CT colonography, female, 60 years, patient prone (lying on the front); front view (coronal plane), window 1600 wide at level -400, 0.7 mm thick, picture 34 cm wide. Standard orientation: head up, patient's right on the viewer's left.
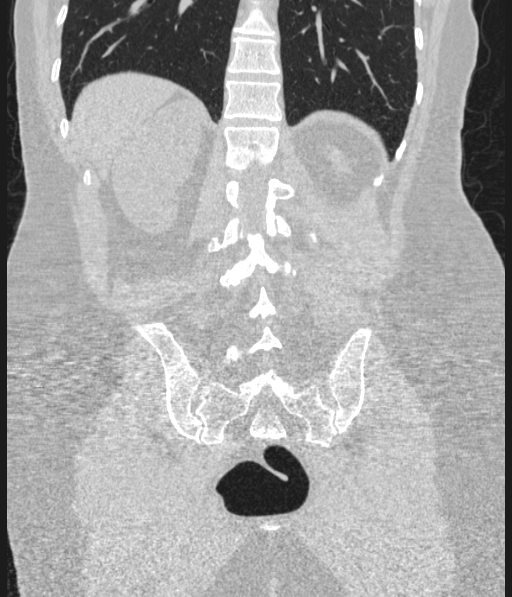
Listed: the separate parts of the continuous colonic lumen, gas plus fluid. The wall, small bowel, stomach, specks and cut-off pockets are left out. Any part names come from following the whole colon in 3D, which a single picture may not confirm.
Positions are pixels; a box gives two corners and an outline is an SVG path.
One piece of colon lumen.
Rectum near the sigmoid colon, near the midline, at x1=216 y1=446 x2=308 y2=515: 3.4 cm wide, gas-filled, no fluid.